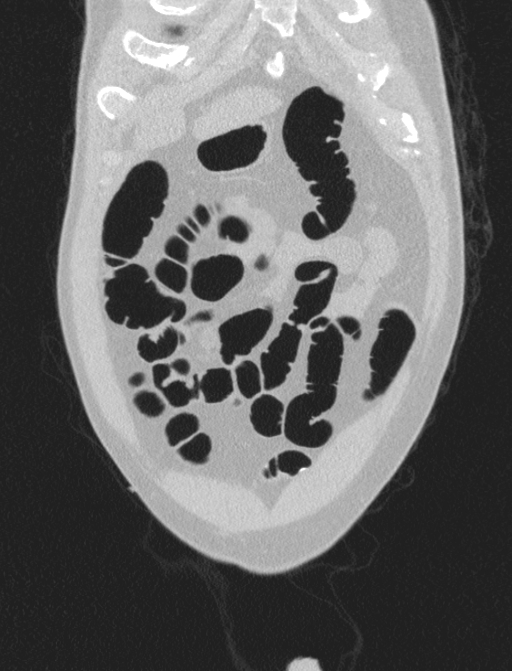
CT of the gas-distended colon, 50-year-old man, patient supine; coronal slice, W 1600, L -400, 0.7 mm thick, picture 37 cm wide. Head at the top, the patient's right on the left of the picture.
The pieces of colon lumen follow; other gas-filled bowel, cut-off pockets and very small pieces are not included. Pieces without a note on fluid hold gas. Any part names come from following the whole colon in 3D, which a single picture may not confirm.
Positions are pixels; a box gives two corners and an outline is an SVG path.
Colon lumen: 12 pieces.
1. Transverse colon running into the right colic (hepatic) flexure, on the patient's right: outline M148 161L158 164L165 173L166 195L161 202L162 209L157 216L149 217L151 227L141 237L136 253L128 257L108 252L103 245V233L109 207L128 174Z; 3.2 cm wide.
2. Transverse colon, on the patient's right: outline M133 264L145 270L147 277L144 282L151 281L161 296L183 303L184 314L179 319L172 320L175 314L173 310L150 327L139 325L133 328L127 326L130 318L127 315L121 322L110 317L106 309L110 298L106 294L107 281L116 277L117 270Z; 2.9 cm wide.
3. Transverse colon, on the patient's right: x1=107 y1=258 x2=123 y2=265; 0.5 cm wide.
4. Upper cecum or lowest ascending colon, on the patient's right: x1=136 y1=393 x2=162 y2=415; 1.4 cm wide.
5. Transverse colon, on the patient's right: x1=156 y1=259 x2=185 y2=291; 1.7 cm wide.
6. Transverse colon, on the patient's right: x1=166 y1=238 x2=186 y2=262; 1.3 cm wide.
7. Cecum, on the patient's right: x1=166 y1=414 x2=196 y2=445; 1.6 cm wide.
8. Transverse colon, on the patient's right: x1=180 y1=227 x2=193 y2=240; 0.6 cm wide.
9. Cecum, on the patient's right: x1=180 y1=434 x2=210 y2=461; 1.6 cm wide.
10. Transverse colon, on the patient's right: x1=196 y1=206 x2=208 y2=223; 0.7 cm wide.
11. Sigmoid colon, near the midline: x1=278 y1=451 x2=310 y2=474; 1.5 cm wide.
12. Transverse colon, on the patient's left: outline M312 87L341 104L342 119L332 120L340 127L339 133L324 140L337 141L338 148L333 154L343 153V167L348 169L345 178L352 182L354 195L343 222L318 238L304 232L303 221L312 212L327 226L317 208L323 198L311 192L312 185L319 182L304 178L297 162L288 154L283 136L293 100Z; 3.4 cm wide.